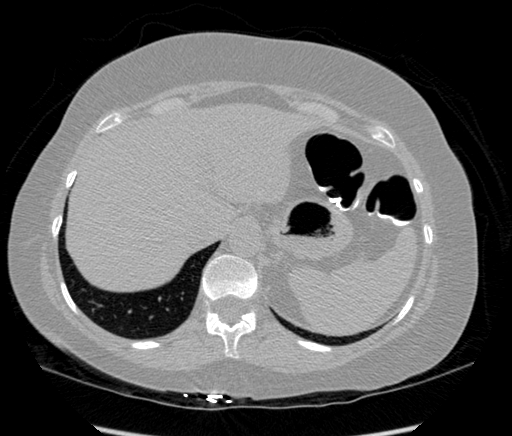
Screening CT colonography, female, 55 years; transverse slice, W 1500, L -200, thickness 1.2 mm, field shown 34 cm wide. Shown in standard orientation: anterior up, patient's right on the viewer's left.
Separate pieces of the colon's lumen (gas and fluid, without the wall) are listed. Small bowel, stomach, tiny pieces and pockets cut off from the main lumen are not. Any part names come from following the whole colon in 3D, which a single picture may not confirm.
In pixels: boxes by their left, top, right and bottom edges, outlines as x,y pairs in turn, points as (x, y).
Patient supine (lying on the back): fluid settles along the posterior wall.
The slice lies about 14 cm above the iliac crests. Colon lumen: 2 pieces.
1. Left colic (splenic) flexure running into the transverse colon, on the patient's left: (l=306, t=134, r=363, b=206); 2.8 cm wide; under 5% fluid, tagged (1680 HU), up to 8 mm deep, fluid at (l=329, t=195, r=341, b=206).
2. Left colic (splenic) flexure, on the patient's left: (l=366, t=176, r=415, b=225); 2.6 cm wide; fluid fills about 10%, tagged bright, near 760 HU, fluid at (l=375, t=213, r=409, b=225).
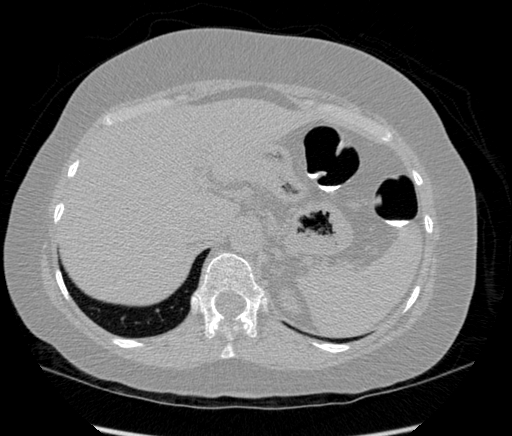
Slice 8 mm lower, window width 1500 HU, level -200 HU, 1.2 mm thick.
The open lumen of the colon shows in 2 places.
1. Left colic (splenic) flexure running into the transverse colon, on the patient's left: (l=304, t=127, r=358, b=184); 2.0 cm wide; gas-filled; some tagged residue lies along the wall.
2. Left colic (splenic) flexure, on the patient's left: (l=376, t=176, r=416, b=226); 2.2 cm wide; 10% of it is fluid, tagged (1520 HU), up to 6 mm deep, fluid at (l=386, t=218, r=409, b=226).
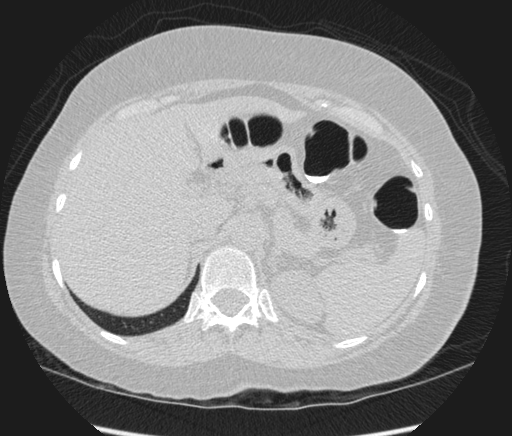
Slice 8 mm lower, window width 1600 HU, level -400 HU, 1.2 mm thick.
Colon lumen: 5 pieces.
1. Transverse colon running into the hepatic flexure, near the midline: (l=229, t=120, r=246, b=145); 0.9 cm wide; filled with gas.
2. Transverse colon near the hepatic flexure, near the midline: (l=248, t=117, r=281, b=145); 1.8 cm wide; gas only.
3. Transverse colon near the left colic (splenic) flexure, on the patient's left: (l=304, t=121, r=348, b=175); 2.6 cm wide; gas, with bright residue at its wall.
4. Transverse colon, on the patient's left: (l=353, t=137, r=366, b=159); 0.8 cm wide; gas only.
5. Descending colon near the left colic (splenic) flexure, on the patient's left: (l=375, t=177, r=416, b=227); 2.6 cm wide; filled with gas.